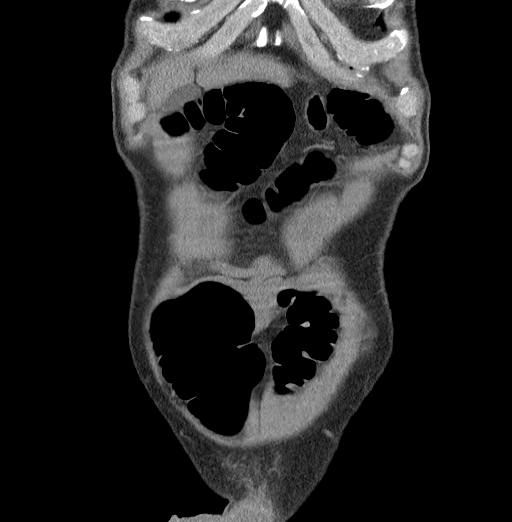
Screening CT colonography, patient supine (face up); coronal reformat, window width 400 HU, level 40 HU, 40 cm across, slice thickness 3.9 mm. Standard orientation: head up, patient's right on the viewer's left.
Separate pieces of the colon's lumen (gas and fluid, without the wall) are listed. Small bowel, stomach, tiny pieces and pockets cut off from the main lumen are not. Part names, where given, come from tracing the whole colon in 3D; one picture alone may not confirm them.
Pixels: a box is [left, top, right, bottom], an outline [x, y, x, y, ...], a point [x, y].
The open lumen of the colon shows in 11 places.
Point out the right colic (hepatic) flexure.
On the patient's right, [169, 117, 185, 128], 0.6 cm wide, filled with gas; on the patient's right, [186, 104, 202, 125], 1.0 cm wide, no fluid; on the patient's right, [204, 91, 224, 122], 1.5 cm wide, filled with gas.
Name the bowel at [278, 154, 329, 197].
Transverse colon, 1.7 cm wide, gas only.
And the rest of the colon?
Cecum near the ascending colon, on the patient's right, [153, 284, 262, 430], 5.9 cm wide, no fluid.
Transverse colon near the right colic (hepatic) flexure, near the midline, outline [249, 84, 273, 86, 283, 94, 293, 115, 291, 130, 268, 165, 252, 166, 258, 171, 254, 178, 219, 186, 206, 176, 210, 170, 207, 149, 213, 146, 225, 152, 214, 139, 218, 132, 240, 134, 228, 128, 226, 122, 244, 119, 247, 107, 242, 104, 237, 114, 229, 115, 230, 99, 225, 90], 3.7 cm wide, no fluid.
Transverse colon, near the midline, [246, 202, 261, 217], 1.1 cm wide, gas only.
Transverse colon, near the midline, [269, 192, 279, 204], 0.6 cm wide, no fluid.
Sigmoid colon, on the patient's left, outline [299, 294, 325, 303, 325, 311, 335, 317, 335, 326, 329, 328, 334, 338, 326, 342, 330, 349, 323, 358, 312, 356, 303, 348, 299, 351, 302, 358, 313, 362, 309, 376, 299, 377, 298, 383, 280, 383, 275, 376, 275, 367, 282, 368, 284, 364, 274, 357, 274, 342, 288, 327, 304, 330, 312, 327, 308, 318, 299, 322, 288, 319, 287, 313], 2.1 cm wide, no fluid.
Sigmoid colon, near the midline, [280, 292, 294, 304], 0.7 cm wide, gas-filled, no fluid.
Transverse colon, on the patient's left, outline [340, 90, 361, 96, 365, 102, 376, 104, 386, 118, 388, 128, 380, 136, 368, 141, 361, 134, 352, 133, 350, 131, 353, 129, 352, 127, 342, 127, 335, 118, 337, 114, 329, 109, 331, 95], 2.5 cm wide, gas only.